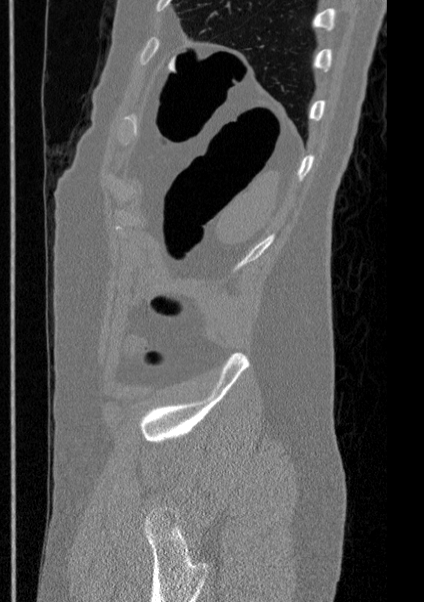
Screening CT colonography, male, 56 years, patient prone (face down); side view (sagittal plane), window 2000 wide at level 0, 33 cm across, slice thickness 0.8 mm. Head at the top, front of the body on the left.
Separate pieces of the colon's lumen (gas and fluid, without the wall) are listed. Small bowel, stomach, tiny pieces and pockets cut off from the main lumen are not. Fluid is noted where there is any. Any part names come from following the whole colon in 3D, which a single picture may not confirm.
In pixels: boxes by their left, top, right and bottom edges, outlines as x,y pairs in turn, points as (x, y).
The plane lies 12 cm left of the midline. Colon lumen: 3 pieces.
1. Descending colon: outline (157,298,162,298,170,303,175,303,177,305,175,310,176,311,174,313,167,314,161,310,158,311,156,307,151,303,154,299); 0.9 cm wide.
2. Splenic flexure running into the transverse colon: outline (189,50,194,52,197,61,220,51,232,54,242,63,245,73,239,81,233,77,230,80,232,85,227,88,224,100,196,134,174,141,163,135,157,123,160,97,169,75,177,73,169,69,169,62); 4.4 cm wide; a little fluid, tagged bright, near 600 HU, up to 7 mm deep, fluid at (l=168, t=56, r=176, b=71).
3. Descending colon: outline (256,108,268,110,278,122,269,157,244,187,200,225,200,240,176,258,165,240,168,191,180,173,207,153,210,142,225,125); 4.4 cm wide.